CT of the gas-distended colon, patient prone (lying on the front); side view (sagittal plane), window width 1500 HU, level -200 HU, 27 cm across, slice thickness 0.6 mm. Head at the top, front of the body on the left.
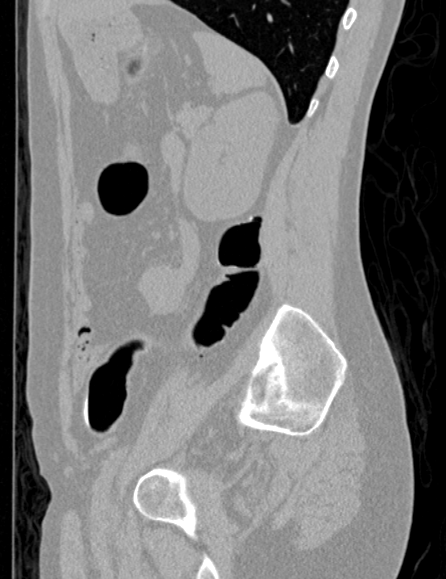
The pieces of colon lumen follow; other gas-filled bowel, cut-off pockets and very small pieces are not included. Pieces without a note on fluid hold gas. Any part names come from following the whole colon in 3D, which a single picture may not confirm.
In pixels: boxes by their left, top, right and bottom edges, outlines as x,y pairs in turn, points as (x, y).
The plane lies 6 cm left of the midline. Colon lumen: 4 pieces.
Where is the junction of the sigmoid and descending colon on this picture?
Outline (243,272,256,272,258,278,248,304,238,312,238,317,230,326,221,324,223,335,220,339,208,346,196,342,194,330,204,314,211,290,229,281,230,278,227,276), 2.1 cm wide.
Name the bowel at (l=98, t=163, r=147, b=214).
Transverse colon, 2.8 cm wide.
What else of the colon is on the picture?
Sigmoid colon, outline (132,343,138,343,139,346,132,351,131,364,124,375,125,397,120,413,104,430,97,430,90,423,87,424,84,418,84,402,89,397,91,378,97,369,108,363,114,353,121,348,129,347), 2.2 cm wide, 5% of it is fluid, contrast-tagged, about 610 HU, up to 4 mm deep, fluid at (l=84, t=400, r=89, b=424).
Descending colon, (l=219, t=218, r=260, b=267), 2.3 cm wide.